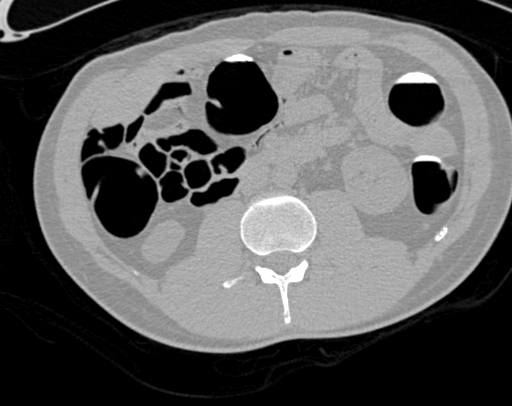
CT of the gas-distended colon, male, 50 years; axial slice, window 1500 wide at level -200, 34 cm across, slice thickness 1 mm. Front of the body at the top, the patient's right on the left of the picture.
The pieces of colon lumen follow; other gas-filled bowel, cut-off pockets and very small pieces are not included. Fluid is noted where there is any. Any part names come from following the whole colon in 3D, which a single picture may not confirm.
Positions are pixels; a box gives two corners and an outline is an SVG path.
The fluid lies against the front wall of the bowel, so the patient is prone (face down).
The slice lies about 7 cm above the iliac crests. The open lumen of the colon shows in 4 places.
Ascending colon near the hepatic flexure, on the patient's right, at x1=82 y1=156 x2=157 y2=236: 3.7 cm wide. Transverse colon, on the patient's right, at x1=206 y1=55 x2=277 y2=133: 3.4 cm wide, about 5% fluid, contrast-tagged, about 1200 HU, up to 5 mm deep, fluid at x1=226 y1=55 x2=251 y2=61. Transverse colon, on the patient's left, at x1=389 y1=73 x2=443 y2=125: 3.3 cm wide, 15% of it is fluid, tagged bright, near 1270 HU, up to 8 mm deep, fluid at x1=396 y1=73 x2=435 y2=84. Descending colon, on the patient's left, at x1=412 y1=156 x2=450 y2=213: 2.3 cm wide, 10% of it is fluid, tagged bright, near 740 HU, up to 5 mm deep, fluid at x1=414 y1=156 x2=440 y2=163.